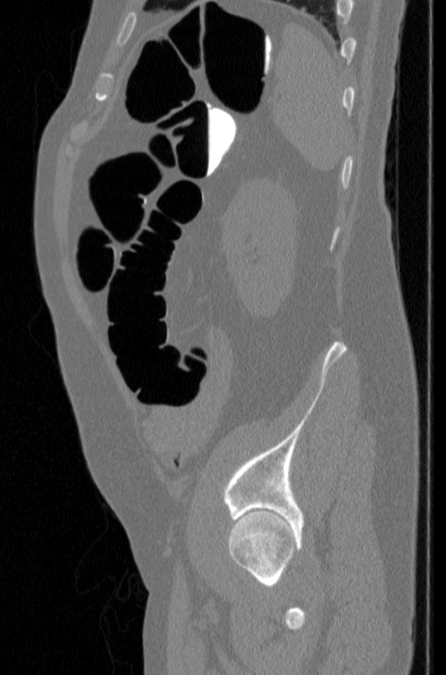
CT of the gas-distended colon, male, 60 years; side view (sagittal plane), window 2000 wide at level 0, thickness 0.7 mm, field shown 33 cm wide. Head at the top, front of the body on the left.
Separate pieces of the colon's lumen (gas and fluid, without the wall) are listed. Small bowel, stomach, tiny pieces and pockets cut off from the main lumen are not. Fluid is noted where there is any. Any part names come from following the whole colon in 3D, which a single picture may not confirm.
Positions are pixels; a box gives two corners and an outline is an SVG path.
Patient supine (lying on the back): fluid settles along the back wall.
The plane lies 10 cm left of the midline. The open lumen of the colon shows in 8 places.
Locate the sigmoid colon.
x1=78 y1=229 x2=112 y2=291, 2.5 cm wide; sigmoid colon near the descending colon, outline M180 181L199 189L200 207L186 222L172 220L180 234L171 240L162 288L152 293L164 301L158 320L168 331L167 341L157 347L174 348L176 366L186 372L191 370L186 356L200 362L204 374L186 403H145L138 397L141 388L129 387L110 345L109 327L115 323L108 313L110 284L117 270L126 268L123 253L144 244L139 240L144 230L156 232L148 224L151 214L162 212L158 200Z, 3.6 cm wide, almost all gas.
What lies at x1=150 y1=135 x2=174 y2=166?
Transverse colon, 1.4 cm wide.
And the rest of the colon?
Descending colon, outline M138 153L153 161L160 178L148 193L136 195L142 200V218L132 236L119 240L103 224L97 212L90 181L107 161Z, 3.5 cm wide.
Transverse colon, x1=126 y1=41 x2=194 y2=122, 4.2 cm wide.
Transverse colon, outline M196 101L209 103L213 108L227 112L235 123L234 138L220 163L209 176L201 177L189 176L180 168L177 145L184 135L174 134L175 129L191 125L195 117L188 116L166 127L158 125Z, 3.3 cm wide, fluid fills about 45%, tagged (1140 HU), up to 24 mm deep, fluid at x1=204 y1=103 x2=235 y2=176.
Left colic (splenic) flexure, outline M196 8H198L199 29L197 42L199 48V61L195 66H192L171 39L169 32Z, 2.0 cm wide.
Descending colon running into the left colic (splenic) flexure, x1=204 y1=2 x2=271 y2=111, 4.9 cm wide, about 5% fluid, contrast-tagged, about 720 HU, up to 7 mm deep, fluid at x1=263 y1=34 x2=271 y2=72.